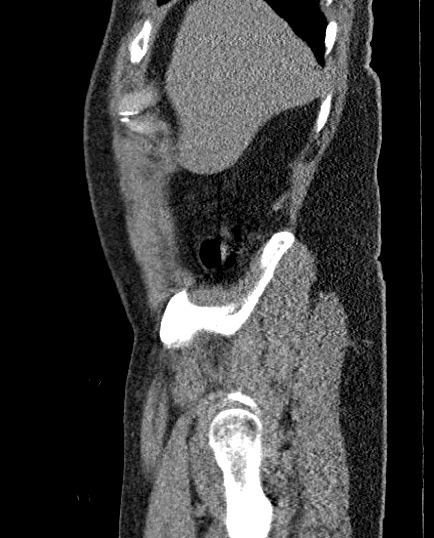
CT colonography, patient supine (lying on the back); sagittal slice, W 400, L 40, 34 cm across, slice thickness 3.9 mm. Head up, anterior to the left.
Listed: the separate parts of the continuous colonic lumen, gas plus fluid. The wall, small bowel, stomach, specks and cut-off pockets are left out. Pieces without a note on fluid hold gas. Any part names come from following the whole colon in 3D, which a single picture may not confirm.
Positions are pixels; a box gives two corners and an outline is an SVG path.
The plane lies 13 cm right of the midline. One piece of colon lumen.
1. Ascending colon: x1=204 y1=243 x2=226 y2=262; 1.3 cm wide; fluid fills about 25%, up to 8 mm deep, fluid at x1=217 y1=244 x2=226 y2=258.